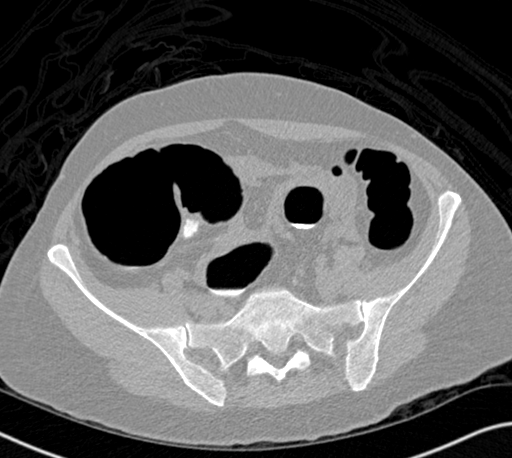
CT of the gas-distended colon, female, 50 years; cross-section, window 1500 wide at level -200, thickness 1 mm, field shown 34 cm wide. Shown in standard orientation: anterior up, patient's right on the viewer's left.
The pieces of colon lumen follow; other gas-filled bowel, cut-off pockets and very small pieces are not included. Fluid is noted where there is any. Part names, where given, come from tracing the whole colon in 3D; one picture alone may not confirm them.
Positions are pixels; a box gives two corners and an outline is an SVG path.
Patient supine: fluid settles along the posterior wall.
Height: about 5 cm below the top of the iliac crests. The open lumen of the colon shows in 4 places.
1. Cecum near the ascending colon, on the patient's right: outline M177 144L198 146L216 154L238 180L240 204L227 219L210 222L200 210L192 212L183 206L181 190L173 181L172 198L179 214L174 239L152 263L116 267L89 234L82 208L85 192L110 165L148 149L159 152Z; 6.0 cm wide; a trace of fluid.
2. Sigmoid colon, near the midline: x1=207 y1=243 x2=271 y2=295; 2.7 cm wide; fluid fills about 10%, tagged bright, near 530 HU, up to 6 mm deep, fluid at x1=209 y1=287 x2=244 y2=295.
3. Sigmoid colon, on the patient's left: x1=285 y1=187 x2=322 y2=222; 2.4 cm wide; gas, with bright residue at its wall.
4. Sigmoid colon near the descending colon, on the patient's left: x1=356 y1=149 x2=412 y2=248; 2.7 cm wide.